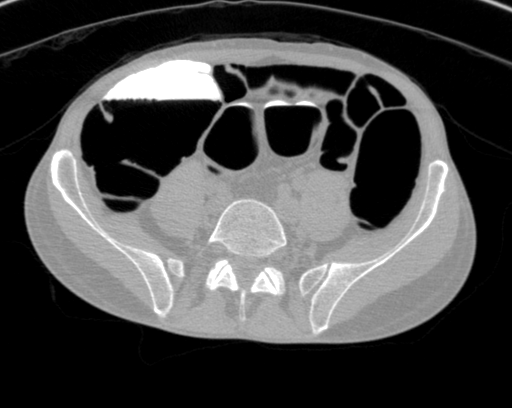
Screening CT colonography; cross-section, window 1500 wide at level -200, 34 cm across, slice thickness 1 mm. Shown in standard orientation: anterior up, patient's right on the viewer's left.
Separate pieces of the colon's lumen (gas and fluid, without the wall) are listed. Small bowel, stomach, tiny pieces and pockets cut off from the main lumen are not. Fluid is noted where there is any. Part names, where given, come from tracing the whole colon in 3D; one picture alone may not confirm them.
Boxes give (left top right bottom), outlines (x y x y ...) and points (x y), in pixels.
Position: prone (face down), as the fluid layers on the anterior side.
Height: about 4 cm below the top of the iliac crests. 5 separate pieces of colon lumen.
Cecum near the ascending colon, on the patient's right, at (81 60 220 197): 6.2 cm wide, 30% of it is fluid, contrast-tagged, about 840 HU, up to 32 mm deep, fluid at (103 60 219 107). Stretch from the ascending colon to the cecum, on the patient's right, at (105 200 136 210): 0.7 cm wide. Sigmoid colon, near the midline, at (204 103 256 169): 3.0 cm wide, a trace of fluid. Sigmoid colon, on the patient's left, at (265 100 319 155): 3.1 cm wide, 10% of it is fluid, contrast-tagged, about 540 HU, up to 7 mm deep, fluid at (265 100 314 109). Sigmoid-descending junction, on the patient's left, at (350 110 420 226): 4.0 cm wide.